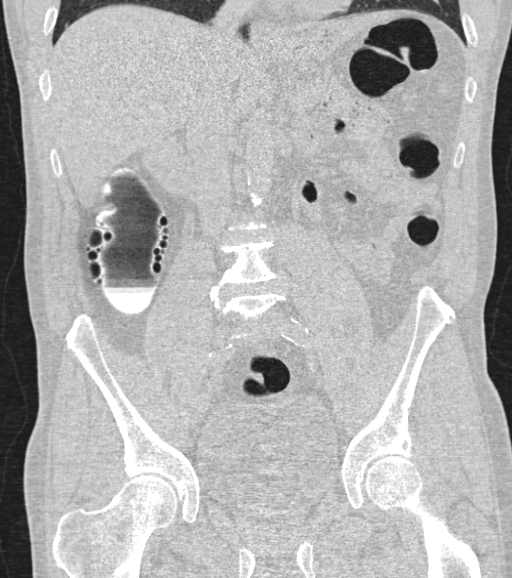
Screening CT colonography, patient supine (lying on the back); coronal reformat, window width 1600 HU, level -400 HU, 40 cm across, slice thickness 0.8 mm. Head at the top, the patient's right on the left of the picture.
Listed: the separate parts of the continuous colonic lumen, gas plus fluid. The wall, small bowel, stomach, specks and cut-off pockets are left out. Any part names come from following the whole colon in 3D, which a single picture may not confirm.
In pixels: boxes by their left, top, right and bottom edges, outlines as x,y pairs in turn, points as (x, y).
The open lumen of the colon shows in 6 places.
Ascending colon, on the patient's right, at (l=89, t=169, r=166, b=313): 5.1 cm wide, both gas and fluid. Sigmoid colon, near the midline, at outline (259,358,278,360,286,367,289,377,288,381,285,386,277,392,273,392,267,388,262,394,254,394,248,392,246,389,245,383,247,380,253,380,257,382,259,386,262,386,263,388,265,387,263,373,252,369,253,362,255,359): 2.0 cm wide, filled with gas. Descending colon near the splenic flexure, on the patient's left, at (l=350, t=49, r=408, b=95): 3.2 cm wide, gas only. Splenic flexure, on the patient's left, at outline (398,19,420,20,427,27,436,51,434,63,429,68,413,68,410,62,411,50,407,45,398,46,400,57,383,47,365,43,373,28,387,25): 2.2 cm wide, no fluid. Descending colon, on the patient's left, at (l=400, t=139, r=438, b=176): 2.4 cm wide, gas-filled, no fluid. Descending colon, on the patient's left, at (l=408, t=216, r=437, b=244): 2.1 cm wide, no fluid.